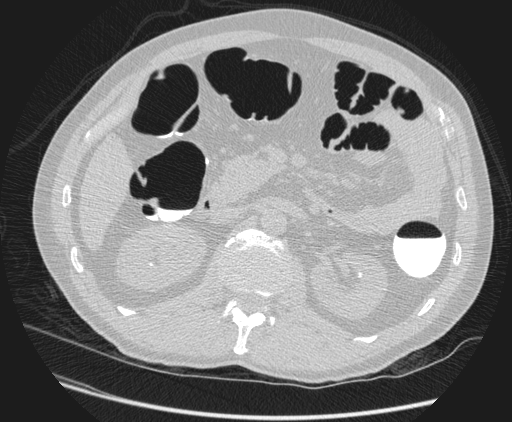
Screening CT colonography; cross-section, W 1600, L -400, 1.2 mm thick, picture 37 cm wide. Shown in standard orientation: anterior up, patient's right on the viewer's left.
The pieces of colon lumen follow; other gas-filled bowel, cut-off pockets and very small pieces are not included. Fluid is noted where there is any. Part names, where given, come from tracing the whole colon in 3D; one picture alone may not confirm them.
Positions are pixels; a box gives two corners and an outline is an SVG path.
The fluid lies against the back wall of the bowel, so the patient is supine (lying on the back).
The slice lies about 10 cm above the top of the iliac crests. 5 separate pieces of colon lumen.
1. Hepatic flexure running into the ascending colon, on the patient's right: x1=130 y1=141 x2=204 y2=222; 3.9 cm wide; fluid fills about 10%, tagged bright, near 1100 HU, up to 12 mm deep, fluid at x1=147 y1=206 x2=191 y2=222.
2. Transverse colon near the hepatic flexure, on the patient's right: x1=132 y1=65 x2=197 y2=134; 3.1 cm wide; gas, with bright residue at its wall.
3. Transverse colon near the hepatic flexure, on the patient's right: x1=179 y1=106 x2=198 y2=131; 0.7 cm wide.
4. Transverse colon, across the midline: outline M231 48L245 52L243 61L264 60L286 67L289 94L293 74H297L300 91L295 102L271 119L267 114L257 119L254 111L246 118L239 115L232 107L229 95L218 92L205 72L210 54Z; 3.7 cm wide.
5. Descending colon, on the patient's left: x1=397 y1=222 x2=443 y2=276; 3.4 cm wide; 75% of it is fluid, tagged bright, near 1230 HU, up to 29 mm deep, fluid at x1=397 y1=236 x2=443 y2=276.